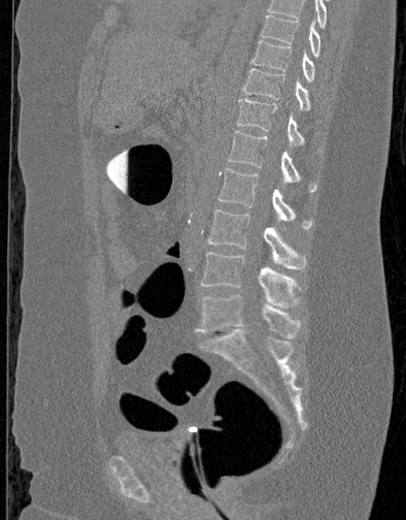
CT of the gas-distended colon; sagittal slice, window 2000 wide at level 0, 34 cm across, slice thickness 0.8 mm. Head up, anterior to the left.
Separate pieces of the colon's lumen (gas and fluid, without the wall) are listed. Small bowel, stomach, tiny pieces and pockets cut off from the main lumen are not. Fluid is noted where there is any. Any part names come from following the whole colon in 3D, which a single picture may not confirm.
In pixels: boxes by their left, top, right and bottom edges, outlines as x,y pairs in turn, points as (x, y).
Position: prone (face down), as the fluid layers on the front side.
The plane lies in the midline. Colon lumen: 7 pieces.
1. Loop of colon: (l=107, t=145, r=171, b=204); 4.4 cm wide; about 25% fluid, tagged (950 HU), up to 19 mm deep, fluid at (l=107, t=149, r=129, b=195).
2. Loop of colon: (l=117, t=315, r=145, b=364); 1.9 cm wide.
3. Loop of colon: outline (126,394,139,397,163,408,175,417,176,424,165,431,152,431,136,427,125,416,120,405,122,396); 2.3 cm wide.
4. Loop of colon: (l=138, t=263, r=184, b=317); 3.4 cm wide.
5. Loop of colon: outline (184,353,200,359,210,371,208,379,196,393,193,395,190,391,185,390,184,393,188,400,177,405,163,396,157,383,162,374,166,372,171,375,174,372,174,361); 2.8 cm wide.
6. Loop of colon: outline (187,448,188,452,186,453,190,457,192,464,191,465,195,473,194,475,197,478,197,481,200,486,198,489,200,490,200,492,198,493,201,496,191,492,192,490,189,486,187,486,187,483,184,478,185,477,183,475,184,474,182,469,182,463); 0.9 cm wide.
7. Loop of colon: outline (233,381,251,390,275,416,280,446,260,467,243,474,220,475,211,486,202,462,199,431,223,430,214,425,214,421,223,419,215,414,215,399,219,389); 4.8 cm wide.